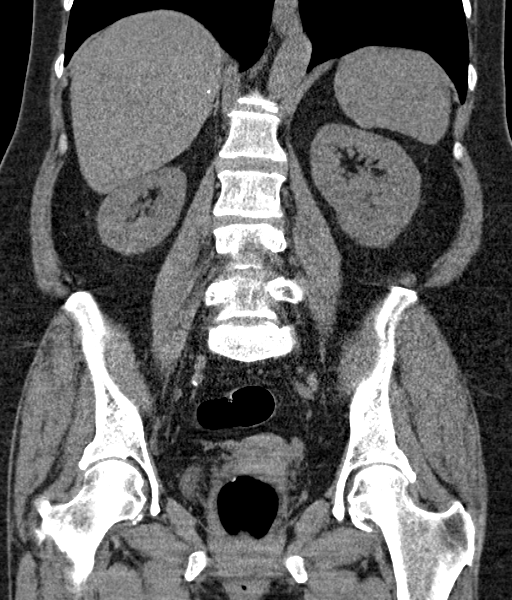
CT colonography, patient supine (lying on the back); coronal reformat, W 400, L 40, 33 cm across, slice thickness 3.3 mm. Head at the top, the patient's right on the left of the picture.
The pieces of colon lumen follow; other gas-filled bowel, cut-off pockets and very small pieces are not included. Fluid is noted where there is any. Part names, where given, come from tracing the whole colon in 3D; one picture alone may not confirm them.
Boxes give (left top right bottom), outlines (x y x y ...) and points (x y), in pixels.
2 separate pieces of colon lumen.
Sigmoid colon, near the midline, at (198 388 272 426): 2.2 cm wide. Rectum, near the midline, at (220 481 275 529): 2.8 cm wide.